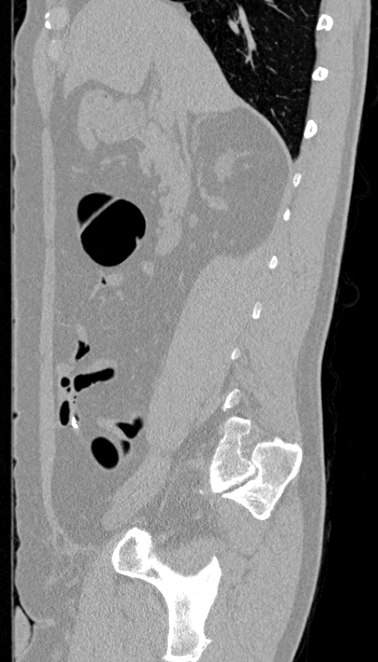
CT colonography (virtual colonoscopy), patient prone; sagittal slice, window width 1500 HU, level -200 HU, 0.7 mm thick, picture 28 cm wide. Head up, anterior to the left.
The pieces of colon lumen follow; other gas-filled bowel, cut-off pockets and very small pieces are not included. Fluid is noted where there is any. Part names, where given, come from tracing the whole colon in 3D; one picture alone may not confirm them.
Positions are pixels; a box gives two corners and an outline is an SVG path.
The plane lies 4 cm right of the midline. The open lumen of the colon shows in 3 places.
1. Colon: outline M90 194H103L110 197L107 201L94 210L86 219L81 221L78 215L79 204L85 196Z; 1.2 cm wide.
2. Colon: x1=81 y1=199 x2=144 y2=265; 3.7 cm wide.
3. Colon: x1=92 y1=438 x2=117 y2=467; 1.6 cm wide.